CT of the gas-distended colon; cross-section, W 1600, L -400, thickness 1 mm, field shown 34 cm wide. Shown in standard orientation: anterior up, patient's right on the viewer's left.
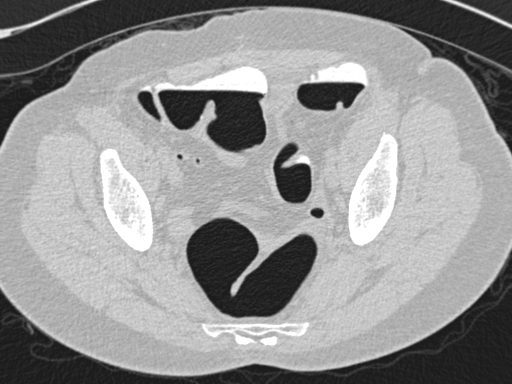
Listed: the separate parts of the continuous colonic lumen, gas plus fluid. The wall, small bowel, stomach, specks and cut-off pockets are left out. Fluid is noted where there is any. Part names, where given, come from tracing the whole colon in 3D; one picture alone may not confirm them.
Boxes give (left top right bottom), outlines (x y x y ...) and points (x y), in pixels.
Position: prone (lying on the front), as the fluid layers on the anterior side.
Level: about 9 cm below the top of the iliac crests. Colon lumen: 4 pieces.
| Part | Side | Place | Width | Content |
| --- | --- | --- | --- | --- |
| cecum near the ascending colon | on the patient's right | outline (244 66 258 69 265 77 265 92 257 100 265 133 261 142 248 147 230 150 211 138 208 126 218 116 211 98 187 128 179 128 170 120 158 91 150 94 159 118 139 99 142 88 149 85 189 86) | 3.1 cm | 30% of it is fluid, contrast-tagged, about 510 HU, fluid at (142 66 265 94) |
| sigmoid colon near the rectum | near the midline | outline (216 219 241 225 257 245 255 256 231 283 231 297 237 294 245 278 275 251 301 235 312 239 315 255 310 268 276 312 242 316 223 312 195 277 188 259 188 243 198 229) | 4.0 cm | gas |
| sigmoid colon | near the midline | outline (289 144 294 145 296 149 279 167 285 169 300 164 308 166 310 189 302 201 292 202 286 200 280 193 277 185 274 171 275 161 281 151) | 2.2 cm | gas-filled; some tagged residue lies along the wall |
| sigmoid colon | on the patient's left | (298 63 366 109) | 2.5 cm | about 45% fluid, tagged (440 HU), up to 15 mm deep, fluid at (302 63 366 85) |